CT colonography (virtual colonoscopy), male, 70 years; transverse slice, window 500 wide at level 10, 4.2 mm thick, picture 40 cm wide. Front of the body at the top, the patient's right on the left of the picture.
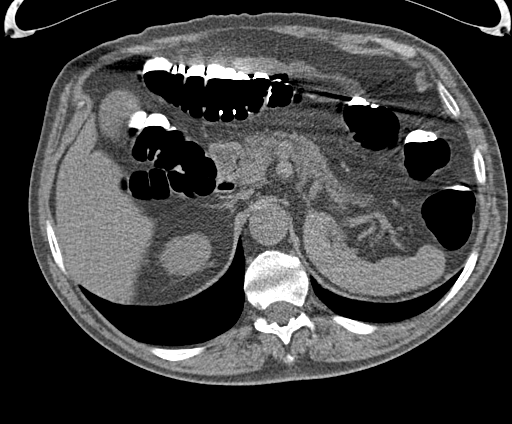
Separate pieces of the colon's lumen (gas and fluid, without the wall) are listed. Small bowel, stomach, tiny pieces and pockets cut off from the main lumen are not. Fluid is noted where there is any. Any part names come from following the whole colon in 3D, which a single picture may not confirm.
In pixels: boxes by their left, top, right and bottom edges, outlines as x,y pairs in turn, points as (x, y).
The fluid lies against the front wall of the bowel, so the patient is prone.
Level: about 15 cm above the top of the iliac crests. 9 separate pieces of colon lumen.
Ascending colon, on the patient's right, at (l=130, t=172, r=149, b=197): 1.4 cm wide. Hepatic flexure, on the patient's right, at (l=131, t=116, r=139, b=128): 0.6 cm wide, filled with fluid, tagged bright, near 900 HU. Hepatic flexure, on the patient's right, at outline (153,114,163,115,169,125,180,133,180,144,195,144,202,155,212,162,215,174,206,176,214,182,210,191,200,194,193,189,188,194,175,189,168,174,175,172,186,175,187,171,179,162,169,168,156,164,162,153,160,147,154,150,150,159,149,146,144,149,144,159,134,155,133,149,143,132,142,116): 2.3 cm wide, about 10% fluid, tagged (860 HU), up to 15 mm deep, fluid at (l=141, t=114, r=175, b=132). Transverse colon, on the patient's right, at outline (156,58,182,65,185,71,194,66,207,68,216,64,245,75,265,74,269,83,255,110,249,110,247,103,243,105,245,117,237,117,237,110,232,108,231,118,223,119,224,112,220,108,217,119,208,119,205,105,200,106,200,115,193,115,188,107,183,109,181,103,175,104,147,84,145,64): 3.3 cm wide, 30% of it is fluid, contrast-tagged, about 1450 HU, fluid at outline (156,58,162,58,176,66,182,65,185,71,194,66,200,65,207,68,212,64,216,64,245,75,265,74,268,80,265,78,250,80,230,79,229,81,228,79,222,79,221,81,216,78,203,78,202,80,198,76,189,77,188,79,181,74,172,74,170,76,166,71,162,70,145,73,145,64). Ascending colon near the hepatic flexure, on the patient's right, at (l=150, t=170, r=167, b=196): 1.2 cm wide. Transverse colon, near the midline, at (l=269, t=78, r=291, b=105): 1.2 cm wide, gas-filled; some tagged residue lies along the wall. Transverse colon, on the patient's left, at (l=346, t=97, r=397, b=148): 2.8 cm wide, about 10% fluid, tagged (1540 HU), up to 9 mm deep, fluid at (l=349, t=97, r=377, b=108). Transverse colon, on the patient's left, at (l=405, t=130, r=448, b=178): 2.9 cm wide, 20% of it is fluid, tagged bright, near 1850 HU, up to 12 mm deep, fluid at (l=406, t=130, r=437, b=144). Descending colon, on the patient's left, at (l=423, t=191, r=474, b=248): 3.2 cm wide, gas-filled; some tagged residue lies along the wall.